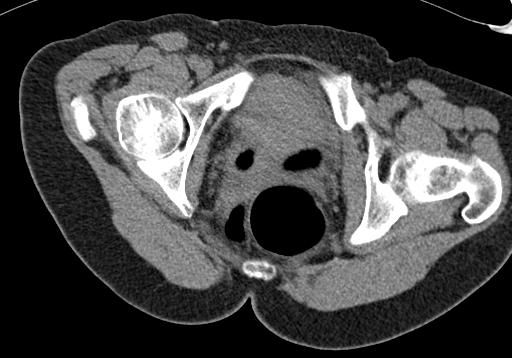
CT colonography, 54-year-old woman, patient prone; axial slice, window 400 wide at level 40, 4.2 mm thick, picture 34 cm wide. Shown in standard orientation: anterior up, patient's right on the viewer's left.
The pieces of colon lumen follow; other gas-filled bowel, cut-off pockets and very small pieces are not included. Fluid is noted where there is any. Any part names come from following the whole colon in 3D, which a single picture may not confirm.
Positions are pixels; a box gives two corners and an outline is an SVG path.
Height: about 16 cm below the iliac crests. Colon lumen: one piece.
1. Rectum: x1=252 y1=189 x2=321 y2=253; 4.1 cm wide.
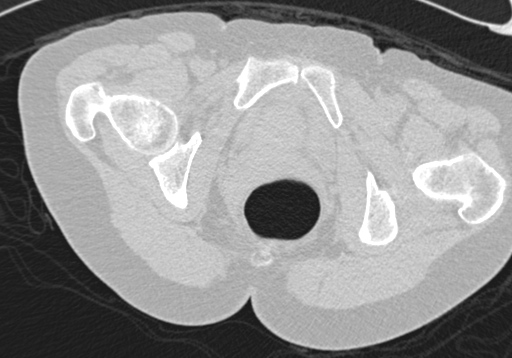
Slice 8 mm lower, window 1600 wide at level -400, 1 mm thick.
One piece of colon lumen.
1. Rectum: x1=245 y1=180 x2=319 y2=238; 3.7 cm wide.
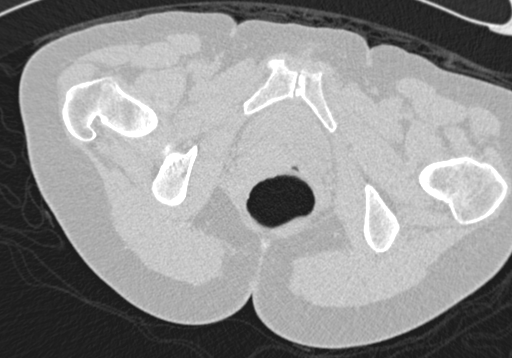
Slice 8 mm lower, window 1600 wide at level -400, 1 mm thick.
The open lumen of the colon shows in one place.
1. Rectum: x1=247 y1=176 x2=313 y2=226; 3.0 cm wide.